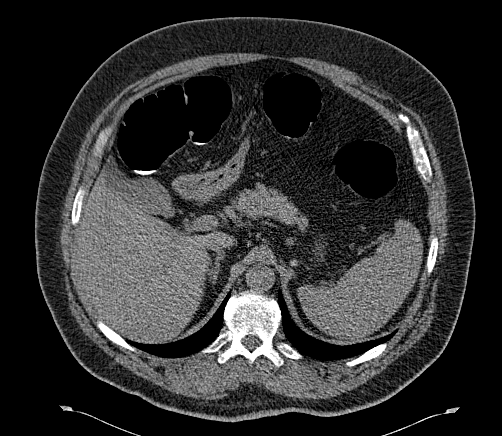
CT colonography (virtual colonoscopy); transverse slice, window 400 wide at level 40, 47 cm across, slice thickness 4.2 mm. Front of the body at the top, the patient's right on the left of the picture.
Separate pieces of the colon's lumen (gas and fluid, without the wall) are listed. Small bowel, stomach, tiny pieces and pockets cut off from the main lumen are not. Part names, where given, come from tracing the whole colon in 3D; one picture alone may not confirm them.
Boxes give (left top right bottom), outlines (x y x y ...) and points (x y), in pixels.
The fluid lies against the posterior wall of the bowel, so the patient is supine (face up).
Height: about 17 cm above the iliac crests. 3 separate pieces of colon lumen.
| Part | Side | Place | Width | Content |
| --- | --- | --- | --- | --- |
| transverse colon running into the hepatic flexure | on the patient's right | outline (204 77 216 77 229 92 230 107 217 130 207 140 197 141 193 139 195 131 187 129 183 143 167 153 153 172 135 172 119 147 130 108 139 100 144 104 153 95 159 99 158 93 171 86 181 89 187 108 190 95 186 83) | 5.2 cm | under 5% fluid, tagged bright, near 410 HU, up to 6 mm deep, fluid at (133 169 154 174) |
| transverse colon | on the patient's left | (264 75 319 136) | 4.3 cm | no fluid |
| descending colon near the splenic flexure | on the patient's left | (336 142 396 195) | 4.4 cm | filled with gas |